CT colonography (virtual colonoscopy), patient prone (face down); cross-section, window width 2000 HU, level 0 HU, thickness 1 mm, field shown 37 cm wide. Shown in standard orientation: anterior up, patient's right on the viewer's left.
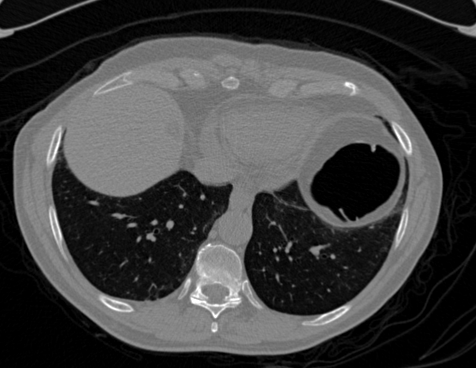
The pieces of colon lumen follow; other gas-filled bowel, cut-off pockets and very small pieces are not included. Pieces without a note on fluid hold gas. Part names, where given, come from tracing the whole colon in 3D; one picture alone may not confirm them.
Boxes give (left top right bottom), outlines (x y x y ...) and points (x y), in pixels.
Height: about 21 cm above the iliac crests. Colon lumen: one piece.
1. Loop of colon, on the patient's left: (311 144 399 220); 4.9 cm wide.
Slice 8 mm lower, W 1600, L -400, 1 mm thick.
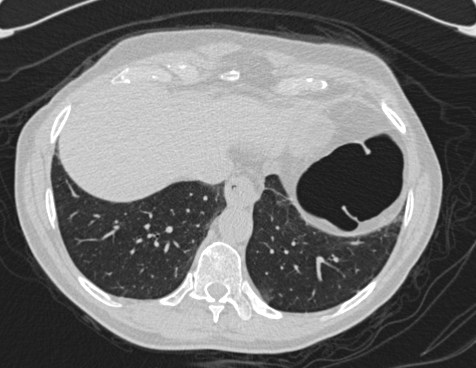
The open lumen of the colon shows in one place.
1. Loop of colon, on the patient's left: (297 135 402 230); 4.7 cm wide.
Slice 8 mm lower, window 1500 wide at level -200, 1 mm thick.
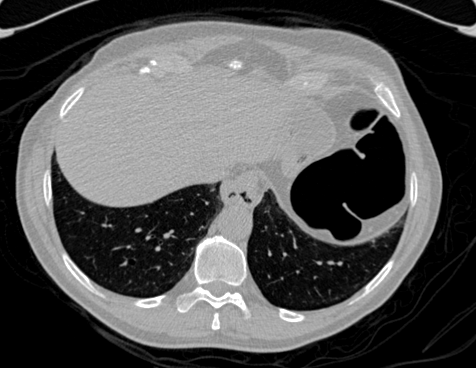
2 separate pieces of colon lumen.
1. Loop of colon, on the patient's left: outline (383 116 394 127 401 144 403 195 367 218 357 215 343 201 341 206 360 222 359 231 350 238 338 239 327 228 310 226 291 202 296 178 312 163 341 150 350 149 363 160 366 155 356 144 375 132 372 128); 4.3 cm wide.
2. Loop of colon, on the patient's left: (351 110 377 129); 1.2 cm wide.